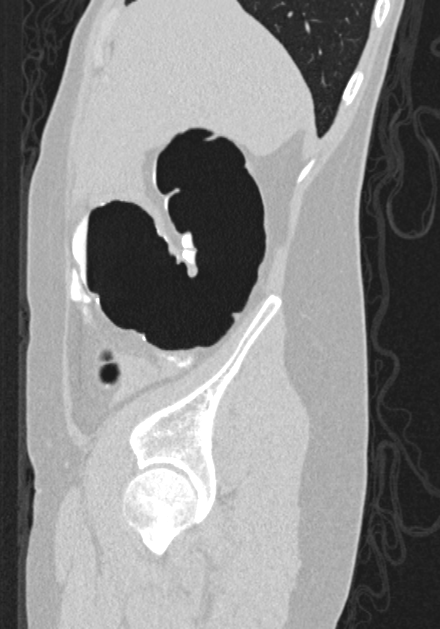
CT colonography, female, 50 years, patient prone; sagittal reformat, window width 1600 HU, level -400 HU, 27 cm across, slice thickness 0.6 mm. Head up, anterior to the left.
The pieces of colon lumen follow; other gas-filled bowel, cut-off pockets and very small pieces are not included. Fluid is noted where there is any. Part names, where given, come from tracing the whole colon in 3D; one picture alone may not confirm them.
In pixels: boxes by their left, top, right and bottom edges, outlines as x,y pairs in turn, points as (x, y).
The plane lies 9 cm right of the midline. The open lumen of the colon shows in 2 places.
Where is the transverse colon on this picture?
(l=101, t=365, r=117, b=382), 0.9 cm wide.
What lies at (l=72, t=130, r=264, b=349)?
Stretch from the right colic (hepatic) flexure to the cecum-ascending junction, 5.4 cm wide, 5% of it is fluid, tagged bright, near 470 HU, up to 11 mm deep, fluid at (l=153, t=164, r=156, b=184), (l=164, t=198, r=169, b=208), (l=72, t=216, r=88, b=284) and (l=182, t=233, r=197, b=263).